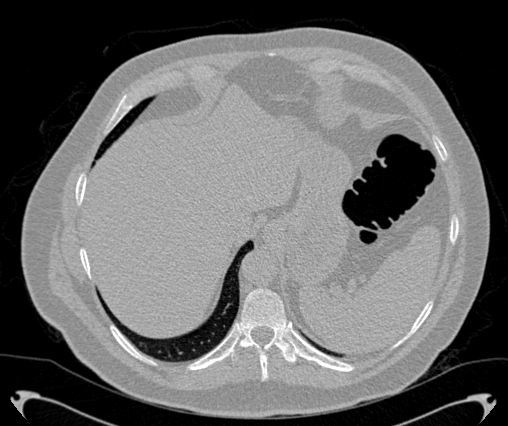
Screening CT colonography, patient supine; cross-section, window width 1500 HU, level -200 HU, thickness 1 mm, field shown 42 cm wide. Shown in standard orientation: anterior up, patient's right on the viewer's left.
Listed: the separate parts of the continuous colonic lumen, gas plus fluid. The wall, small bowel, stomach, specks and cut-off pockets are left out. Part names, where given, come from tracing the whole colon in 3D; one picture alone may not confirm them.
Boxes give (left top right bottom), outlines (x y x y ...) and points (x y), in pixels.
Level: about 19 cm above the iliac crests. The open lumen of the colon shows in 2 places.
| Part | Side | Place | Width | Content |
| --- | --- | --- | --- | --- |
| left colic (splenic) flexure | on the patient's left | outline (391 135 400 135 428 151 435 162 429 169 433 177 409 208 396 219 387 217 388 227 381 227 374 219 370 223 376 229 358 225 344 211 344 196 348 190 359 194 353 184 358 179 367 181 363 171 375 160 382 168 387 167 386 157 378 156 377 151) | 4.0 cm | gas-filled, no fluid |
| descending colon near the left colic (splenic) flexure | on the patient's left | (360 231 376 243) | 0.9 cm | gas-filled, no fluid |